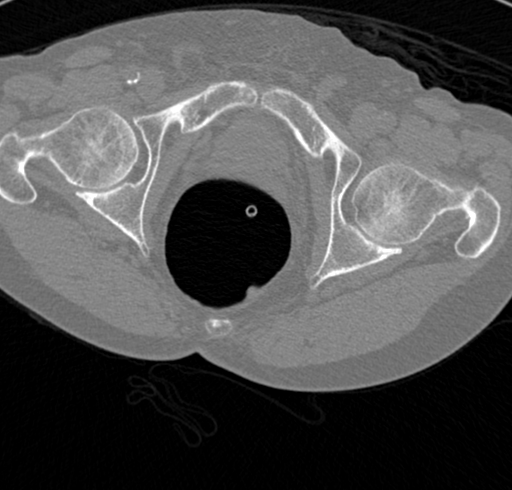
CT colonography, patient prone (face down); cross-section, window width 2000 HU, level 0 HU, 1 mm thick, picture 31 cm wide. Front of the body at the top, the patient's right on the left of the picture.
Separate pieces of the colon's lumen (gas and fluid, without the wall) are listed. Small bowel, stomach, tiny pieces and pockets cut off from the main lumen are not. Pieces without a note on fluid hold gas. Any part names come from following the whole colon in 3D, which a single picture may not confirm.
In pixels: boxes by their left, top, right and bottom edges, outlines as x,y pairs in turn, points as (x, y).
The slice lies about 16 cm below the iliac crests. The open lumen of the colon shows in one place.
| Part | Place | Width |
| --- | --- | --- |
| rectum | (l=166, t=180, r=290, b=306) | 6.7 cm |